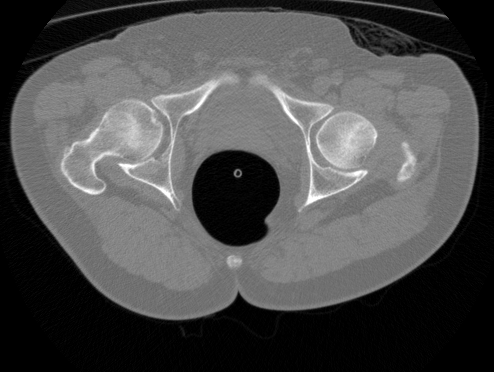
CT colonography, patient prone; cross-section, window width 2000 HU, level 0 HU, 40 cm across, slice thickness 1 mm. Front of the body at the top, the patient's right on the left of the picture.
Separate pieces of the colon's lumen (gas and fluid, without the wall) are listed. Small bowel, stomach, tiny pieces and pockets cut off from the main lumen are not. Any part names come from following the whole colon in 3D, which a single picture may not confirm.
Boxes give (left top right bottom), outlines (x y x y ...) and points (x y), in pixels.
Height: about 15 cm below the iliac crests. The open lumen of the colon shows in one place.
1. Rectum, near the midline: (193 151 278 245); 6.5 cm wide; gas only.